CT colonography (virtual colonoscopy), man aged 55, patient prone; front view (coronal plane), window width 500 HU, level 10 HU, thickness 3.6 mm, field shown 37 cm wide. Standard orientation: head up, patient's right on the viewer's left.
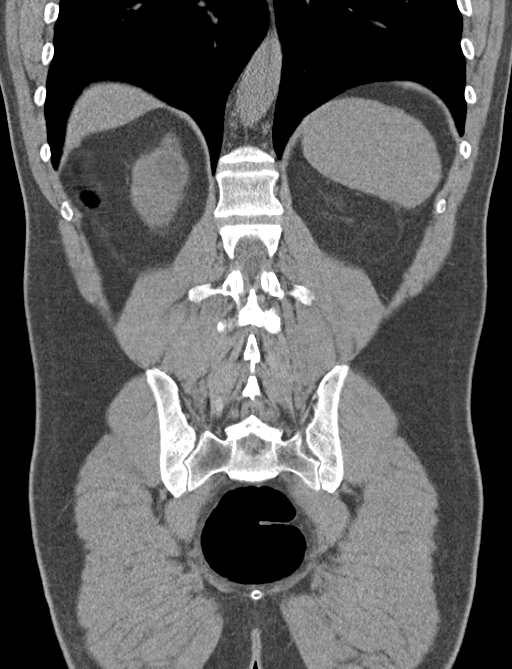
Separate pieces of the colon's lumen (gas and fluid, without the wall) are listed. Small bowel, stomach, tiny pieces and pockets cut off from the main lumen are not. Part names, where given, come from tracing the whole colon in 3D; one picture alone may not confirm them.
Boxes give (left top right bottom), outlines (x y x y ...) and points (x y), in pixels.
Colon lumen: one piece.
1. Rectum, across the midline: (202 488 303 582); 4.5 cm wide; filled with gas.